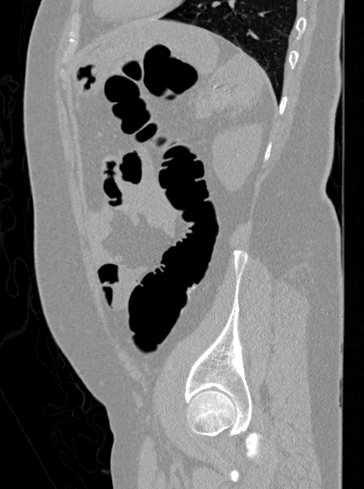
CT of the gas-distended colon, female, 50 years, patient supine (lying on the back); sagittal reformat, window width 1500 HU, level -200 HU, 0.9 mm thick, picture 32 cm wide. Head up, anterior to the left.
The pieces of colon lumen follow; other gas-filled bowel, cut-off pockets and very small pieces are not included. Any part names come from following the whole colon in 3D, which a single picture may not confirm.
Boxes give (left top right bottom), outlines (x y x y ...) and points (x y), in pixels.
The plane lies 8 cm left of the midline. 5 separate pieces of colon lumen.
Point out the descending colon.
Descending colon running into the left colic (splenic) flexure, outline (112 76 122 76 137 87 138 97 143 101 144 108 149 115 148 119 131 133 127 133 122 129 123 120 121 117 116 116 113 111 114 105 118 102 111 101 106 96 105 85), 2.3 cm wide, filled with gas; descending colon near the sigmoid colon, outline (178 146 186 148 195 156 192 160 202 164 202 176 193 180 204 181 207 197 202 200 211 203 217 231 206 269 197 283 186 287 186 301 176 320 155 349 142 350 129 322 131 294 137 286 144 285 141 281 148 273 164 271 164 253 186 239 186 234 193 232 189 228 195 224 183 218 184 210 174 207 167 197 167 188 159 180 160 171 168 167 162 164 173 158 164 157 165 153), 4.4 cm wide, gas-filled, no fluid; outline (150 124 153 124 156 127 154 133 143 141 138 140 136 135 142 129), 1.0 cm wide, no fluid.
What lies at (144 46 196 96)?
Left colic (splenic) flexure, 2.9 cm wide, no fluid.
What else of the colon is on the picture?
Left colic (splenic) flexure, (123 62 140 79), 1.2 cm wide, filled with gas.